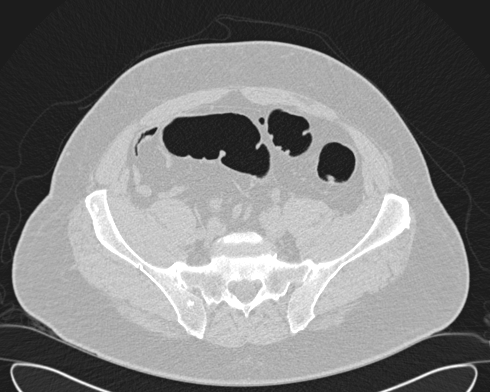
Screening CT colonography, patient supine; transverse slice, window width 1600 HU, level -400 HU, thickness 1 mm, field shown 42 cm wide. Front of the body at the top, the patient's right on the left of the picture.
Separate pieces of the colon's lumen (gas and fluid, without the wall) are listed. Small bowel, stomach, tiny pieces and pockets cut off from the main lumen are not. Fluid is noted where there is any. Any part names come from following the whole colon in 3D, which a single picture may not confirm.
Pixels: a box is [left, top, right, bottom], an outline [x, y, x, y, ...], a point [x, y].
Level: about 5 cm below the top of the iliac crests. Colon lumen: 3 pieces.
1. Sigmoid colon, near the midline: outline [227, 113, 246, 117, 256, 128, 259, 139, 254, 148, 257, 150, 262, 144, 268, 152, 268, 168, 264, 174, 259, 176, 226, 165, 221, 160, 226, 155, 223, 149, 215, 158, 197, 158, 188, 153, 177, 155, 163, 140, 164, 129, 177, 118]; 3.5 cm wide.
2. Sigmoid colon, on the patient's left: [268, 110, 310, 155]; 2.6 cm wide.
3. Sigmoid-descending junction, on the patient's left: [318, 143, 354, 181]; 2.6 cm wide.